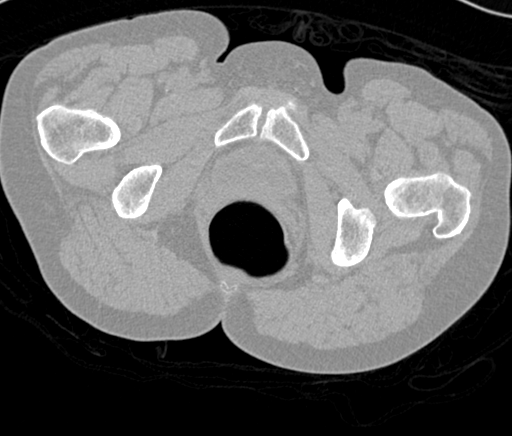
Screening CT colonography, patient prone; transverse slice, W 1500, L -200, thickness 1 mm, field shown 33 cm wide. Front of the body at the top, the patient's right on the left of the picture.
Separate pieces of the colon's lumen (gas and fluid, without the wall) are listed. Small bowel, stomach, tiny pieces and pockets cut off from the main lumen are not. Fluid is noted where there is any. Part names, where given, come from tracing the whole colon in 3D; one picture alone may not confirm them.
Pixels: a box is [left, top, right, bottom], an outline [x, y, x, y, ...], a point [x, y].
The slice lies about 16 cm below the top of the iliac crests. The open lumen of the colon shows in one place.
1. Rectum, near the midline: [209, 202, 287, 275]; 4.1 cm wide.